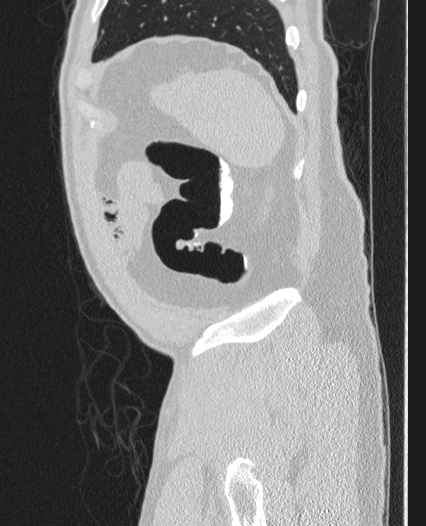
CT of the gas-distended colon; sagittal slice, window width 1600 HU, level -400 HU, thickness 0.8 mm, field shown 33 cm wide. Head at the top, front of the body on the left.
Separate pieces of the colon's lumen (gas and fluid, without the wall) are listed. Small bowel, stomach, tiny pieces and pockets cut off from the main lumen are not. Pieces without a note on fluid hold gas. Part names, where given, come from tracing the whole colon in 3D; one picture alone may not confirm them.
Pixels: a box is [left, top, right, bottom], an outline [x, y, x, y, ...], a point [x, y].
The fluid lies against the back wall of the bowel, so the patient is supine.
The plane lies 12 cm left of the midline. One piece of colon lumen.
1. Descending colon: outline [158, 142, 207, 150, 227, 165, 232, 181, 229, 217, 213, 227, 193, 227, 192, 237, 177, 238, 174, 247, 177, 251, 187, 247, 189, 252, 203, 253, 206, 244, 212, 243, 220, 247, 222, 255, 226, 250, 239, 253, 243, 271, 237, 279, 226, 282, 198, 272, 179, 271, 165, 264, 157, 253, 154, 222, 170, 201, 188, 201, 180, 187, 190, 180, 170, 175, 149, 159, 148, 146]; 3.5 cm wide; fluid fills about 10%, tagged (1040 HU), up to 13 mm deep, fluid at [217, 160, 232, 225].